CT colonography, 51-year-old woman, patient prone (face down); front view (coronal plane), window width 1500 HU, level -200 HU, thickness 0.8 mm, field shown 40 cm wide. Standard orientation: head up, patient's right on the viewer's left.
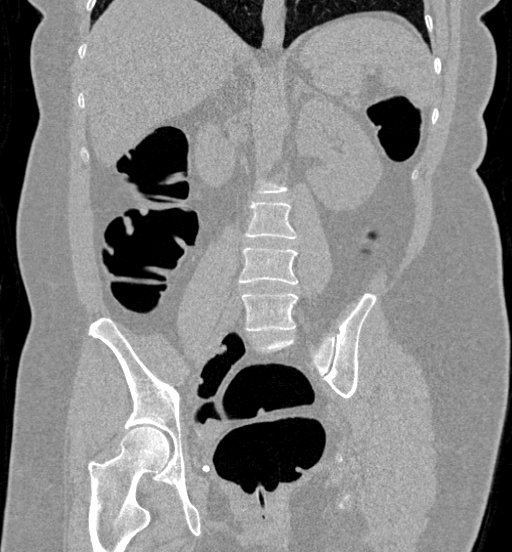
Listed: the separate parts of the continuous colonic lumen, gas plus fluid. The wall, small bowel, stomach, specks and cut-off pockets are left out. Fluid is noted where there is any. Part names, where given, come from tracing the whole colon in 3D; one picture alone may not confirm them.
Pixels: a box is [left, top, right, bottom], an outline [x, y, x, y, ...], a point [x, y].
Colon lumen: 7 pieces.
| Part | Side | Place | Width | Content |
| --- | --- | --- | --- | --- |
| ascending colon near the cecum | on the patient's right | [103, 208, 198, 280] | 3.4 cm | gas |
| cecum | on the patient's right | [111, 283, 165, 311] | 2.1 cm | gas |
| right colic (hepatic) flexure running into the ascending colon | on the patient's right | [117, 127, 188, 198] | 3.4 cm | gas |
| rectum | across the midline | [213, 418, 324, 493] | 4.7 cm | gas |
| sigmoid colon | across the midline | [223, 364, 313, 418] | 3.5 cm | gas |
| sigmoid colon | near the midline | [278, 409, 310, 415] | 0.4 cm | both gas and fluid |
| descending colon | on the patient's left | [367, 96, 420, 161] | 3.0 cm | gas |